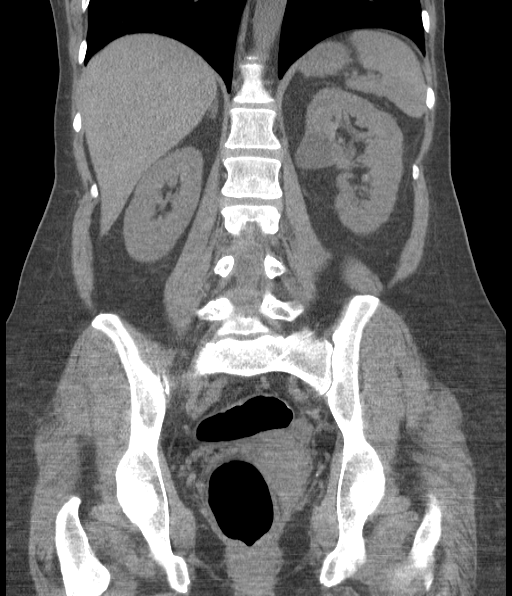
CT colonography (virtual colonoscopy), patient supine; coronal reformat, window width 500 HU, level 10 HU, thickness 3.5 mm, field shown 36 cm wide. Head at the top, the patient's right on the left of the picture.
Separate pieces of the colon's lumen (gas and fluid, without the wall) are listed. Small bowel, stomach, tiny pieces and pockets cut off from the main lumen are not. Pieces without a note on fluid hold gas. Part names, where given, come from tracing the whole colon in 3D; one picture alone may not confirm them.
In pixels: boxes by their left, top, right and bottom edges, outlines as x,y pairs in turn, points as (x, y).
2 separate pieces of colon lumen.
1. Sigmoid colon near the rectum, near the midline: outline (258,397,273,398,284,405,291,414,285,426,258,429,248,435,231,438,206,439,204,435,200,437,198,431,203,422,219,414,223,415,233,408,244,406); 2.2 cm wide.
2. Rectum, near the midline: (l=210, t=463, r=271, b=544); 4.0 cm wide.